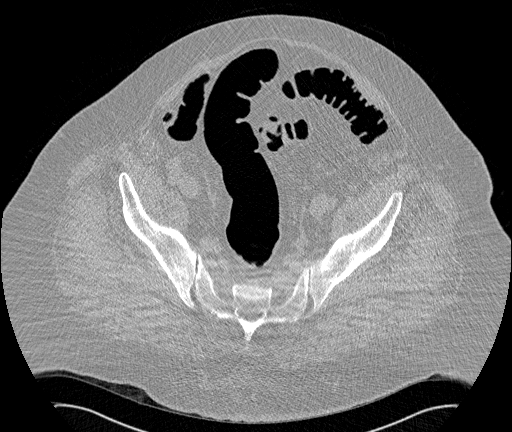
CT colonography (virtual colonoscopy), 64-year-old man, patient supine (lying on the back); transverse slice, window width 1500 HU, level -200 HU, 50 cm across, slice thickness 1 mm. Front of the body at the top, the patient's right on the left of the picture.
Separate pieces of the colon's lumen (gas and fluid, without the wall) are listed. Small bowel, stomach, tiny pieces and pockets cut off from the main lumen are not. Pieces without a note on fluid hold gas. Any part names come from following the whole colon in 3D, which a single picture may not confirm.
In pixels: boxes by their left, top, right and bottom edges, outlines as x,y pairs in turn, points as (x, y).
Height: about 10 cm below the top of the iliac crests. Colon lumen: 6 pieces.
1. Loop of colon, near the midline: outline (261,49,274,52,276,70,269,80,258,80,260,86,254,94,235,92,249,102,249,110,234,120,249,125,257,141,252,151,264,160,278,200,278,237,267,259,257,265,255,260,246,260,228,240,226,229,233,198,226,188,222,166,206,143,204,116,221,72,235,59); 4.8 cm wide.
2. Loop of colon, near the midline: outline (267,133,275,137,278,137,280,135,282,143,276,150,272,150,268,147,267,144,271,142,272,143,273,140,268,136); 0.9 cm wide.
3. Loop of colon, on the patient's left: (l=282, t=82, r=294, b=98); 0.9 cm wide.
4. Loop of colon, on the patient's left: (l=285, t=123, r=292, b=138); 0.4 cm wide.
5. Loop of colon, on the patient's left: (l=294, t=120, r=307, b=138); 1.1 cm wide.
6. Loop of colon, on the patient's left: outline (320,68,330,73,341,71,343,82,347,76,351,79,350,88,360,94,358,100,364,99,365,107,372,105,380,111,376,124,383,120,385,130,364,143,361,137,368,132,355,134,351,130,351,122,358,116,347,119,350,111,340,112,345,98,334,107,335,95,329,103,326,93,321,98,311,91,301,95,295,75,308,70,312,77); 2.3 cm wide.